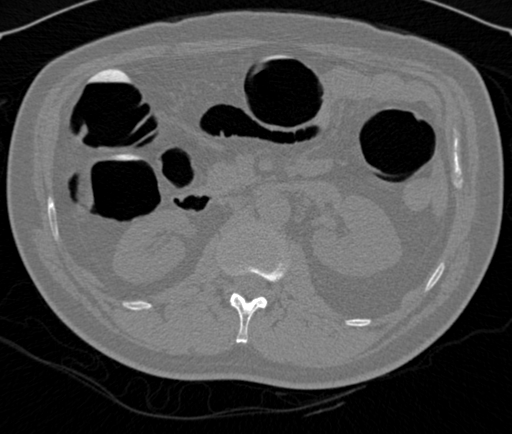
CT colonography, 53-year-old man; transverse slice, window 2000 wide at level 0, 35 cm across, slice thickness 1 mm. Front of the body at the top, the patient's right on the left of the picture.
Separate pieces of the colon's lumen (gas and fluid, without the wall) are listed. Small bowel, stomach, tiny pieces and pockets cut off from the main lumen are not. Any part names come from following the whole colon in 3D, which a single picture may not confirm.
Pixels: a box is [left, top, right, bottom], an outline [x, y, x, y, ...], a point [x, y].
Patient prone (lying on the front): fluid settles along the front wall.
Height: about 11 cm above the iliac crests. The open lumen of the colon shows in 5 places.
| Part | Side | Place | Width | Content |
| --- | --- | --- | --- | --- |
| ascending colon near the right colic (hepatic) flexure | on the patient's right | [69, 176, 76, 199] | 0.4 cm | gas only |
| transverse colon running into the right colic (hepatic) flexure | on the patient's right | [71, 70, 155, 146] | 3.8 cm | fluid fills about 10%, contrast-tagged, about 640 HU, up to 10 mm deep, fluid at [88, 70, 129, 84] |
| ascending colon near the right colic (hepatic) flexure | on the patient's right | [92, 155, 159, 220] | 4.2 cm | fluid fills about 5%, contrast-tagged, about 530 HU, up to 5 mm deep, fluid at [110, 155, 140, 161] |
| transverse colon | near the midline | [245, 60, 321, 126] | 4.4 cm | gas, with bright residue at its wall |
| descending colon | on the patient's left | [360, 110, 434, 181] | 4.2 cm | no fluid |
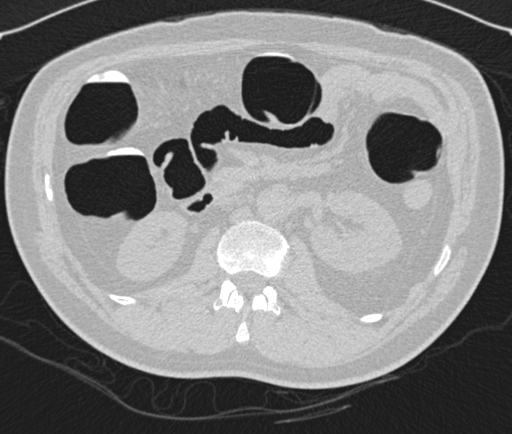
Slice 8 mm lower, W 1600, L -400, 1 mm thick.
4 separate pieces of colon lumen.
| Part | Side | Place | Width | Content |
| --- | --- | --- | --- | --- |
| transverse colon | on the patient's right | [65, 71, 136, 143] | 4.0 cm | fluid fills about 10%, tagged bright, near 610 HU, up to 9 mm deep, fluid at [86, 71, 127, 83] |
| ascending colon | on the patient's right | [65, 149, 155, 219] | 3.9 cm | 5% of it is fluid, contrast-tagged, about 770 HU, up to 6 mm deep, fluid at [107, 149, 141, 157] |
| transverse colon | near the midline | [242, 57, 320, 122] | 3.7 cm | gas-filled; some tagged residue lies along the wall |
| descending colon | on the patient's left | [367, 113, 440, 182] | 4.0 cm | gas-filled, no fluid |
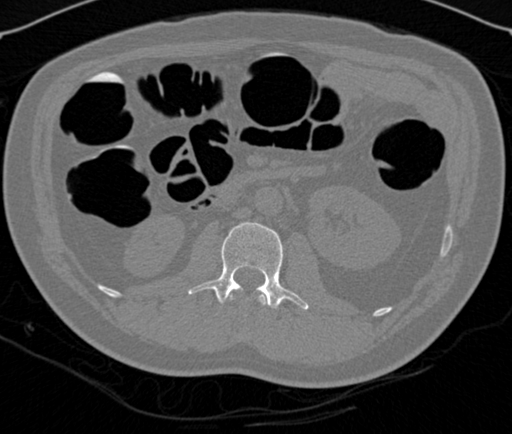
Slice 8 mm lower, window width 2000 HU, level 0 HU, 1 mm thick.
The open lumen of the colon shows in 5 places.
| Part | Side | Place | Width | Content |
| --- | --- | --- | --- | --- |
| transverse colon | on the patient's right | [61, 73, 132, 144] | 3.7 cm | 10% of it is fluid, tagged bright, near 690 HU, up to 8 mm deep, fluid at [85, 73, 121, 84] |
| ascending colon | on the patient's right | [67, 149, 149, 226] | 4.1 cm | gas, with bright residue at its wall |
| transverse colon | on the patient's right | outline [173, 64, 187, 65, 191, 70, 192, 83, 197, 72, 199, 86, 203, 82, 203, 73, 208, 73, 213, 84, 215, 80, 218, 81, 221, 98, 207, 109, 203, 103, 200, 111, 194, 115, 187, 115, 182, 107, 178, 110, 179, 115, 169, 115, 153, 106, 142, 94, 139, 81, 146, 81, 149, 75, 154, 77, 159, 95, 163, 98, 164, 87, 160, 74, 165, 67] | 2.1 cm | no fluid |
| transverse colon | near the midline | [241, 57, 311, 125] | 4.2 cm | gas-filled; some tagged residue lies along the wall |
| descending colon | on the patient's left | [373, 120, 443, 189] | 3.5 cm | gas only |